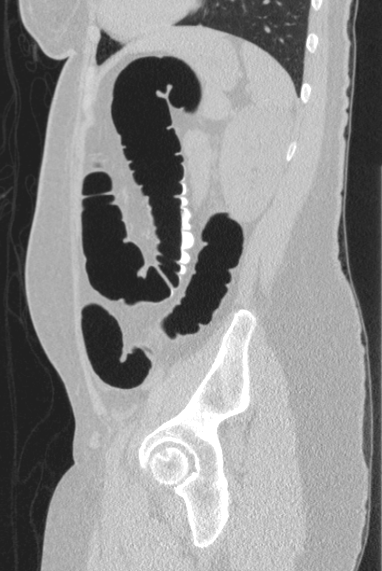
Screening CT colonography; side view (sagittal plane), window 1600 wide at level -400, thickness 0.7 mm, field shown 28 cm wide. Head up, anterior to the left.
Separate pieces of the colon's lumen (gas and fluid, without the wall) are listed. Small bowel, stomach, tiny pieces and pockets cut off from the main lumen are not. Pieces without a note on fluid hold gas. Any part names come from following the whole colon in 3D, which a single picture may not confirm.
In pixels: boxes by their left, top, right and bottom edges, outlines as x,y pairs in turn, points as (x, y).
Position: supine, as the fluid layers on the posterior side.
The plane lies 6 cm left of the midline. 5 separate pieces of colon lumen.
Transverse colon at outline (97,195,113,197,108,204,120,212,125,232,121,240,133,243,142,257,143,263,135,274,145,279,153,267,169,290,163,299,127,303,122,296,111,299,93,287,86,267,82,215,83,200): 3.7 cm wide. Sigmoid colon near the descending colon at outline (91,305,102,308,116,321,121,334,120,363,125,362,128,354,136,349,142,351,149,361,147,373,139,384,127,388,114,386,94,370,82,328,82,311): 2.7 cm wide. Transverse colon at (l=83, t=172, r=110, b=194): 1.6 cm wide. Left colic (splenic) flexure running into the transverse colon at outline (146,57,180,60,199,87,191,110,172,104,171,83,154,92,166,102,170,124,165,128,173,129,179,144,173,154,182,158,177,182,185,192,172,197,186,199,186,231,193,238,184,249,189,257,184,272,173,271,176,286,160,267,150,196,134,177,112,116,118,76): 3.9 cm wide, fluid fills about 5%, tagged bright, near 570 HU, fluid at (l=179, t=183, r=185, b=194) and (l=176, t=196, r=193, b=274). Descending colon near the sigmoid colon at outline (221,213,240,227,242,235,237,263,226,270,229,274,229,280,223,284,226,291,211,311,208,322,198,322,194,332,176,331,170,336,164,322,182,303,197,272,199,254,209,244,203,239,204,229,214,215): 2.6 cm wide.